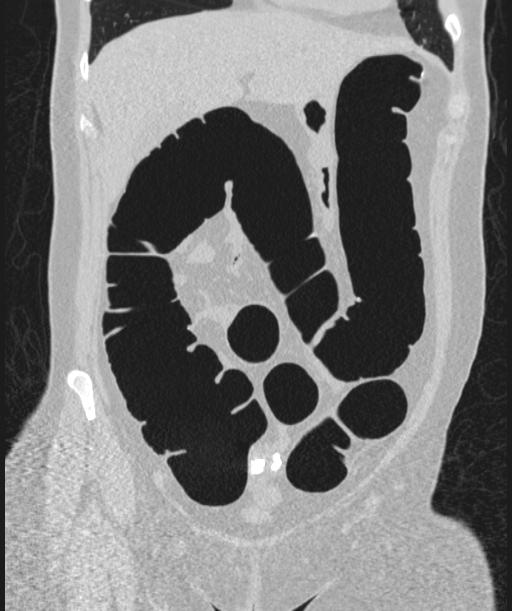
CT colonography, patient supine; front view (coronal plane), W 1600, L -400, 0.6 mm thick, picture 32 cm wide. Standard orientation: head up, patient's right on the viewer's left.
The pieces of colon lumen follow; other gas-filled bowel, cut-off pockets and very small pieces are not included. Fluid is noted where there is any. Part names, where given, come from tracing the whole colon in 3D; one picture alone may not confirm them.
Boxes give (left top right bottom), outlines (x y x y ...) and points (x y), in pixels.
Colon lumen: 7 pieces.
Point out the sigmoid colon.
Near the midline, (228 305 278 361), 3.0 cm wide; near the midline, (264 364 317 424), 3.1 cm wide; on the patient's left, (286 418 349 491), 3.2 cm wide; sigmoid colon near the descending colon, on the patient's left, (339 380 406 438), 3.5 cm wide.
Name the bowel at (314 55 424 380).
Transverse colon near the splenic flexure, 4.6 cm wide.
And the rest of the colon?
Ascending colon near the cecum, on the patient's right, outline (111 255 164 259 175 292 169 301 179 301 190 321 186 329 195 337 185 350 210 348 222 367 215 384 226 371 238 370 252 386 247 400 229 412 235 415 254 399 266 425 247 449 245 484 232 502 203 504 191 498 168 463 187 450 156 452 144 438 147 421 127 406 106 349 107 339 124 327 105 333 103 327 105 313 132 309 110 306 108 288 118 285 107 280), 5.1 cm wide.
Stretch from the transverse colon to the ascending colon, across the midline, outline (223 107 237 108 282 140 300 172 311 214 311 231 304 239 315 237 324 258 322 266 302 282 325 270 334 279 337 292 336 309 308 342 303 340 286 303 297 288 282 292 274 282 269 267 272 261 261 257 232 208 232 179 223 182 223 206 204 217 168 252 158 252 154 244 142 239 138 241 145 252 111 252 108 248 108 230 115 226 112 218 139 163 154 149 160 149 167 136 179 139 177 130 187 122 198 119 205 124 208 112), 5.3 cm wide.